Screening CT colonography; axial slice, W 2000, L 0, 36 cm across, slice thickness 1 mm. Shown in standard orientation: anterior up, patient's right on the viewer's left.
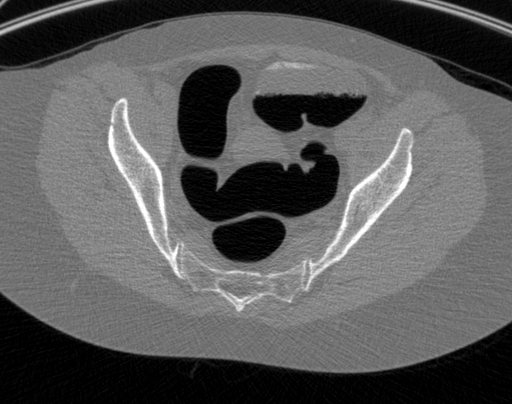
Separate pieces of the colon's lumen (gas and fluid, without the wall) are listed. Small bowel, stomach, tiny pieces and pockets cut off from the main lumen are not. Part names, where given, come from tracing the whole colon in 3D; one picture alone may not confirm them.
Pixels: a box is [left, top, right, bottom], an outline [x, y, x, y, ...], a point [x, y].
Position: prone, as the fluid layers on the front side.
Level: about 9 cm below the iliac crests. 5 separate pieces of colon lumen.
| Part | Side | Place | Width | Content |
| --- | --- | --- | --- | --- |
| loop of colon | on the patient's right | [178, 66, 239, 157] | 3.4 cm | gas only |
| loop of colon | across the midline | outline [316, 143, 323, 147, 324, 155, 335, 158, 338, 173, 332, 197, 307, 212, 284, 215, 254, 209, 212, 220, 197, 211, 187, 198, 181, 180, 187, 167, 214, 172, 217, 192, 238, 170, 257, 163, 279, 164, 285, 172, 295, 164, 304, 175, 308, 174, 316, 161, 301, 153, 309, 144] | 3.3 cm | no fluid |
| loop of colon | near the midline | [213, 218, 284, 260] | 2.8 cm | gas only |
| loop of colon | on the patient's left | outline [283, 66, 313, 70, 321, 76, 323, 93, 295, 96, 364, 99, 356, 110, 331, 126, 314, 124, 308, 120, 307, 113, 302, 112, 299, 127, 293, 130, 276, 128, 256, 112, 254, 101, 262, 96, 257, 93, 260, 82] | 3.6 cm | fluid fills about 35%, not tagged, about 20 HU, up to 22 mm deep, fluid at [257, 66, 323, 96] |
| loop of colon | on the patient's left | [344, 85, 361, 96] | 0.7 cm | part gas, part fluid |